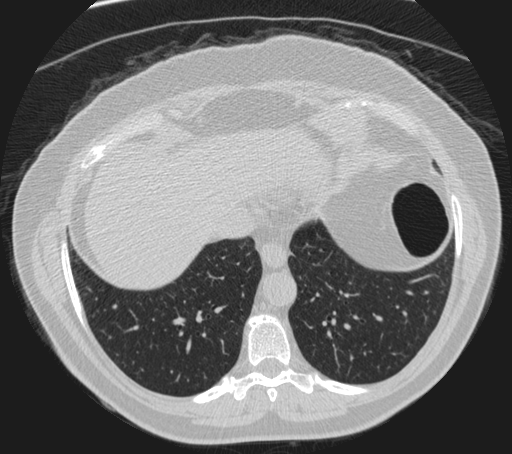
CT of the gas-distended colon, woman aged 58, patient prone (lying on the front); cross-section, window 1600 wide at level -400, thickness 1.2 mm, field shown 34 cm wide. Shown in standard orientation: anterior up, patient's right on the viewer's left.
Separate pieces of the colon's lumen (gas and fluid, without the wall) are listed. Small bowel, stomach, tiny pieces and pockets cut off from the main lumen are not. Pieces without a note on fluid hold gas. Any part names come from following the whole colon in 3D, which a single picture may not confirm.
Positions are pixels; a box gives two corners and an outline is an SVG path.
Height: about 21 cm above the top of the iliac crests. Colon lumen: one piece.
| Part | Side | Place | Width |
| --- | --- | --- | --- |
| loop of colon | on the patient's left | x1=393 y1=184 x2=447 y2=256 | 3.3 cm |